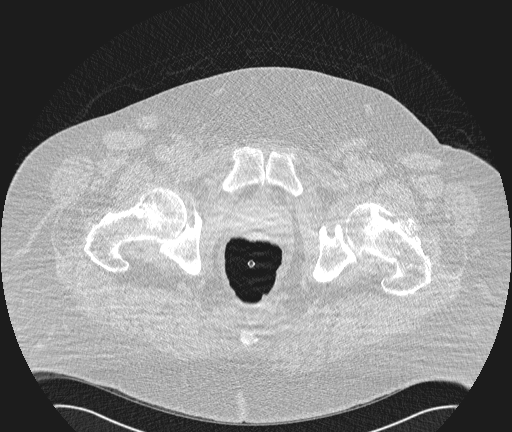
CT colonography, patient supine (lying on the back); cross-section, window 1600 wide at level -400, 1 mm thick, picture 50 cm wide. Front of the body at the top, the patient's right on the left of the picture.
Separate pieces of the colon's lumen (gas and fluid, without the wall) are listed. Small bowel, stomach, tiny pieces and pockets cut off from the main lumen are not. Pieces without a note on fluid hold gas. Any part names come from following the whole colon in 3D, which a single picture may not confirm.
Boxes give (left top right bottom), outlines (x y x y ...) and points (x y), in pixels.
The slice lies about 18 cm below the top of the iliac crests. The open lumen of the colon shows in one place.
1. Rectum, near the midline: (225 239 281 302); 4.8 cm wide; gas-filled; some tagged residue lies along the wall.